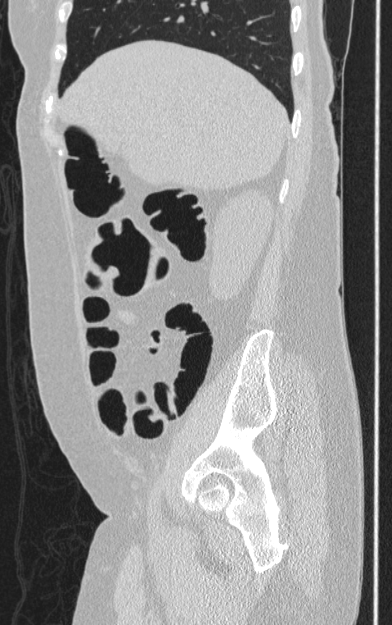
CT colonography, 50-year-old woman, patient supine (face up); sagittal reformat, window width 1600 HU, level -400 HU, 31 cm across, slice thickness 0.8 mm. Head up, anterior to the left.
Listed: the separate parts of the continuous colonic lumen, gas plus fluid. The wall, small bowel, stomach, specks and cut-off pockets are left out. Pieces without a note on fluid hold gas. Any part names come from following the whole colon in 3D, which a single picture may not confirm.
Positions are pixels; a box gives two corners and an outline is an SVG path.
The plane lies 7 cm right of the midline. The open lumen of the colon shows in 5 places.
1. Hepatic flexure: outline M71 127L91 138L97 157L107 166L104 172L108 173L106 181L110 183L116 177L117 187L122 190L120 198L97 217L81 212L74 201L75 190L68 186L65 173L67 160L80 159L77 155L69 154L65 132Z; 3.0 cm wide.
2. Cecum: x1=87 y1=274 x2=98 y2=286; 0.7 cm wide.
3. Cecum near the ascending colon: outline M125 219L130 220L149 245L143 283L137 291L129 295H121L115 291L114 279L120 276L117 266L109 264L104 269L95 262L92 254L94 248L104 240L99 232L101 225L111 223L112 232L119 236L123 231L122 222Z; 3.0 cm wide.
4. Ascending colon: outline M175 190H179L175 195L177 199L187 195L195 196L196 203L190 206L192 209H201L195 215L197 220L203 219L205 223L202 229L203 254L198 259L184 258L178 245L168 237V229L160 231L152 226L151 220L162 212L160 208L150 214L143 208L144 201L152 193Z; 2.5 cm wide.
5. Cecum-ascending junction: x1=157 y1=259 x2=167 y2=277; 0.8 cm wide.